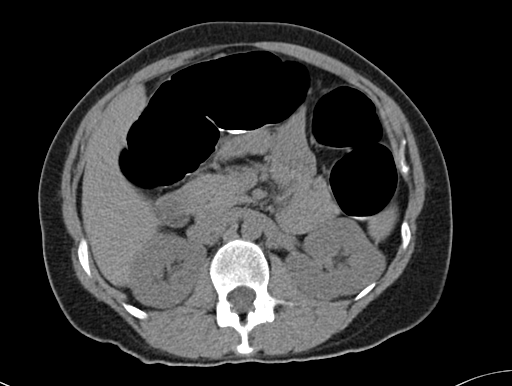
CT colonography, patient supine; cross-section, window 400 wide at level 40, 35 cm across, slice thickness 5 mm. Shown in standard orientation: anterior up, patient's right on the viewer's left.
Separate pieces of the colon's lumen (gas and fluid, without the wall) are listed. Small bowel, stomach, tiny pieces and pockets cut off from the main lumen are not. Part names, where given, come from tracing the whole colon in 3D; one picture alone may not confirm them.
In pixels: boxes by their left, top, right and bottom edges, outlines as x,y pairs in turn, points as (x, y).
Level: about 9 cm above the iliac crests. The open lumen of the colon shows in 3 places.
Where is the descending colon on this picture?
On the patient's left, (l=331, t=145, r=395, b=214), 4.0 cm wide, filled with gas.
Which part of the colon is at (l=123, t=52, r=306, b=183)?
Transverse colon running into the hepatic flexure, 5.1 cm wide, under 5% fluid, tagged (320 HU), up to 3 mm deep, fluid at (l=226, t=129, r=249, b=133).
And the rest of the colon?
Transverse colon near the splenic flexure, on the patient's left, (l=314, t=88, r=374, b=145), 3.4 cm wide, no fluid.